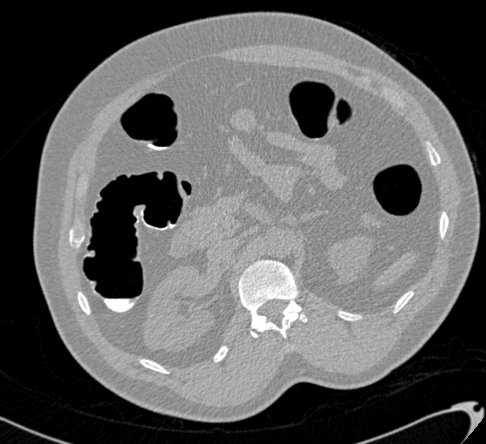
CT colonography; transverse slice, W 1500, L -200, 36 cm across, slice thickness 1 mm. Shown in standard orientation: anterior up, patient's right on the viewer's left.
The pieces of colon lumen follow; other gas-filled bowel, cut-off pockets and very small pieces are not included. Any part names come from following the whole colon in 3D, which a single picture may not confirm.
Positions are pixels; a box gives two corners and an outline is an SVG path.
The fluid lies against the posterior wall of the bowel, so the patient is supine (face up).
The slice lies about 12 cm above the top of the iliac crests. Colon lumen: 5 pieces.
1. Transverse colon running into the right colic (hepatic) flexure, on the patient's right: outline M152 172L160 181L164 172L175 176L181 206L173 226L165 229L148 226L144 203L133 206L136 245L130 259L139 263L142 284L132 305L116 311L96 290L97 281L84 271V260L96 255L94 249H88L93 235L91 219L99 211L101 191L117 177Z; 3.4 cm wide; fluid fills about 5%, contrast-tagged, about 910 HU, up to 12 mm deep, fluid at x1=163 y1=223 x2=173 y2=229 and x1=104 y1=296 x2=135 y2=311.
2. Transverse colon, on the patient's right: x1=121 y1=94 x2=176 y2=150; 3.5 cm wide; 5% of it is fluid, contrast-tagged, about 410 HU, fluid at x1=139 y1=139 x2=166 y2=150.
3. Transverse colon, on the patient's left: x1=290 y1=82 x2=333 y2=137; 3.0 cm wide; no fluid.
4. Transverse colon near the left colic (splenic) flexure, on the patient's left: x1=337 y1=100 x2=350 y2=122; 1.0 cm wide; gas only.
5. Descending colon, on the patient's left: x1=374 y1=165 x2=420 y2=214; 3.3 cm wide; no fluid.